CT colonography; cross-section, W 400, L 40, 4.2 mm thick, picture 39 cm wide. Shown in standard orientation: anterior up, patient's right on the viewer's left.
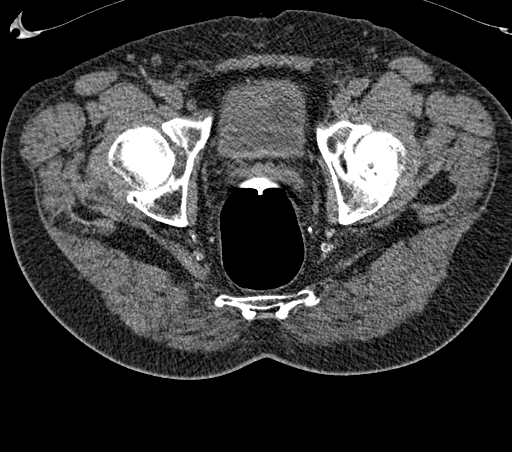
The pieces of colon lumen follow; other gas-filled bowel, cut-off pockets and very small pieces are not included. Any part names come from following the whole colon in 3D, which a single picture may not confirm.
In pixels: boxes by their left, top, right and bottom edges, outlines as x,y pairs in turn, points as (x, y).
Patient prone (face down): fluid settles along the anterior wall.
Level: about 13 cm below the iliac crests. One piece of colon lumen.
Loop of colon, near the midline, at (l=221, t=178, r=302, b=288): 6.0 cm wide, fluid fills about 5%, contrast-tagged, about 540 HU, up to 14 mm deep, fluid at (l=238, t=178, r=278, b=196).